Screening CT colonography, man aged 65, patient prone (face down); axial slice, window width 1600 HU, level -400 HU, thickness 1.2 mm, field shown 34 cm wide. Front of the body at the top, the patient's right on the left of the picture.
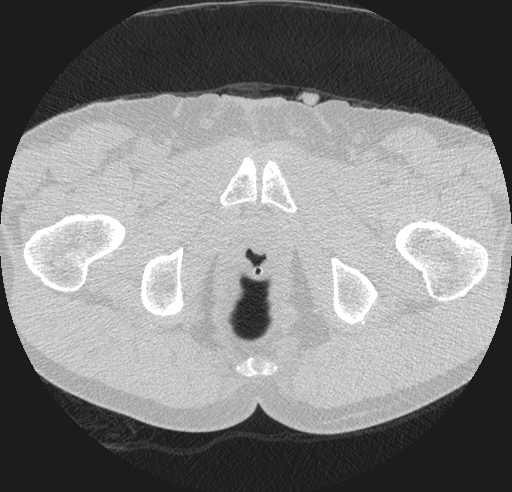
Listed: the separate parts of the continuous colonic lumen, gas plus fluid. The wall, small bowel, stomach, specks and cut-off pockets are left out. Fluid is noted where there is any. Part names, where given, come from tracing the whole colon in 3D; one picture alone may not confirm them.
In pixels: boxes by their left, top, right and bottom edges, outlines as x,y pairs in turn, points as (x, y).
Level: about 17 cm below the top of the iliac crests. Colon lumen: one piece.
1. Rectum, near the midline: outline (245,278,254,284,264,282,261,284,266,288,264,289,265,296,262,301,265,303,266,308,264,310,266,313,262,316,266,318,267,320,265,321,267,323,257,336,250,338,242,336,242,333,239,334,237,332,235,326,238,327,239,325,233,320,236,320,237,316,234,314,239,309,239,302,247,297,244,296,247,290,243,283); 1.7 cm wide.